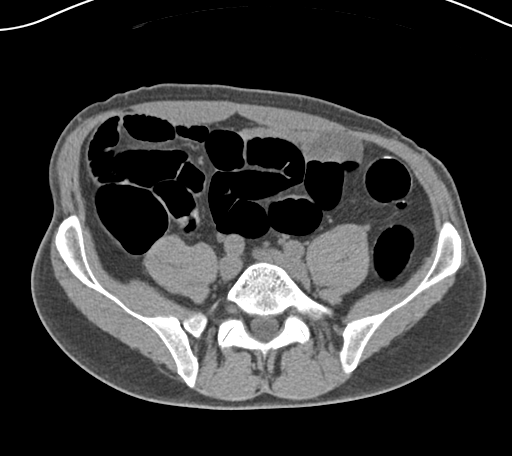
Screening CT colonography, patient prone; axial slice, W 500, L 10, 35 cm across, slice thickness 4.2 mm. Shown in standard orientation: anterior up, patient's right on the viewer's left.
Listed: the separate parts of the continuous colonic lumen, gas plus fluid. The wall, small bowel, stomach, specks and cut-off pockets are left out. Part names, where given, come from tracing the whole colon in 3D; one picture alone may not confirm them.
In pixels: boxes by their left, top, right and bottom edges, outlines as x,y pairs in turn, points as (x, y).
Level: about 4 cm below the iliac crests. 3 separate pieces of colon lumen.
1. Cecum, on the patient's right: (l=97, t=186, r=166, b=252); 3.6 cm wide; gas-filled, no fluid.
2. Sigmoid colon, on the patient's left: (l=367, t=160, r=408, b=200); 2.2 cm wide; no fluid.
3. Sigmoid-descending junction, on the patient's left: (l=375, t=228, r=411, b=275); 2.2 cm wide; no fluid.